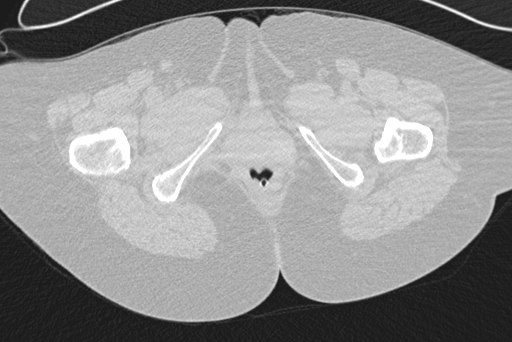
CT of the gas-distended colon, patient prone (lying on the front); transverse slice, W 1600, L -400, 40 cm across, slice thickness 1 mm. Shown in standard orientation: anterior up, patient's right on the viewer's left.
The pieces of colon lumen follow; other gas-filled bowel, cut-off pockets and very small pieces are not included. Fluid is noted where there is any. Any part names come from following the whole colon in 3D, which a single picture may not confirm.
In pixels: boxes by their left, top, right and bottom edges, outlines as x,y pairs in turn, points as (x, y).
Level: about 19 cm below the top of the iliac crests. Colon lumen: one piece.
1. Rectum, near the midline: (l=251, t=170, r=271, b=179); 0.6 cm wide.